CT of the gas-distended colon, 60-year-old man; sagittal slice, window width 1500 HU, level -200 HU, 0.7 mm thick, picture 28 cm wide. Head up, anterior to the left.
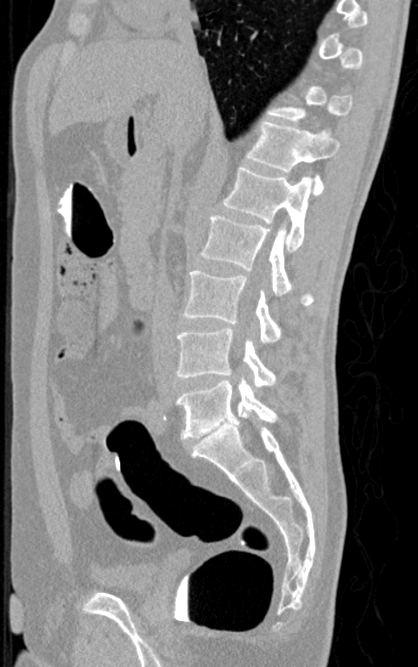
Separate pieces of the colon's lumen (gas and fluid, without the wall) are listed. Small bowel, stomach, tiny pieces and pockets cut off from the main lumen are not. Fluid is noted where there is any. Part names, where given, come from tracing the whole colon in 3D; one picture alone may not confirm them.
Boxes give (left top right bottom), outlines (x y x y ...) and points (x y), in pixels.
Patient prone (lying on the front): fluid settles along the anterior wall.
The plane lies 2 cm right of the midline. The open lumen of the colon shows in 5 places.
| Part | Place | Width | Content |
| --- | --- | --- | --- |
| transverse colon | outline (71 183 85 187 96 200 111 232 112 243 97 257 90 257 83 252 73 238 67 235 64 217 58 212 60 200) | 2.6 cm | about 20% fluid, tagged (770 HU), up to 11 mm deep, fluid at (58 183 74 237) |
| sigmoid colon | outline (107 479 111 480 120 495 129 501 131 505 129 513 137 519 145 521 152 528 153 535 150 540 141 541 123 537 117 534 108 523 96 490 98 484) | 1.8 cm | gas |
| sigmoid colon near the rectum | outline (129 420 143 426 160 458 192 486 237 505 241 519 230 535 214 541 203 541 195 534 181 535 131 489 122 473 119 454 107 445 107 437 116 426) | 3.2 cm | gas, with bright residue at its wall |
| rectum | (174 550 272 631) | 5.1 cm | fluid fills about 10%, tagged bright, near 880 HU, up to 12 mm deep, fluid at (174 575 191 621) |
| rectum | (243 527 266 549) | 1.1 cm | gas |